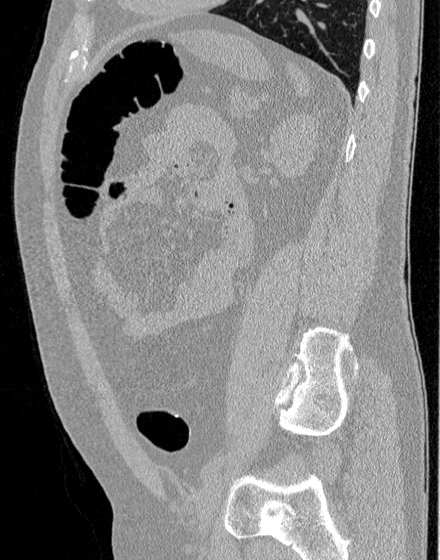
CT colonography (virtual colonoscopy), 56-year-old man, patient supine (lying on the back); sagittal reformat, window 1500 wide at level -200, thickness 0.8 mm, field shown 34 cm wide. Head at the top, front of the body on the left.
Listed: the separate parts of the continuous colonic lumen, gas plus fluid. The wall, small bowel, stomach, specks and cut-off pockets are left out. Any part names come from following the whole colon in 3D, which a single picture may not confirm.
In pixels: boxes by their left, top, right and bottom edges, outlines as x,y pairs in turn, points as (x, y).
The plane lies 6 cm left of the midline. 3 separate pieces of colon lumen.
| Part | Place | Width | Content |
| --- | --- | --- | --- |
| left colic (splenic) flexure running into the transverse colon | outline (137,42,158,42,162,48,170,45,181,77,172,91,164,92,159,74,155,73,152,76,160,92,152,105,143,106,133,96,137,111,121,115,111,127,118,135,99,185,64,181,65,170,61,166,69,159,62,148,65,134,70,131,67,121,73,100,97,75,106,72,104,66,111,58,124,58,122,51) | 3.7 cm | gas-filled, no fluid |
| transverse colon | (l=63, t=185, r=98, b=217) | 2.1 cm | gas only |
| sigmoid colon | (l=137, t=412, r=187, b=450) | 2.6 cm | gas-filled, no fluid |